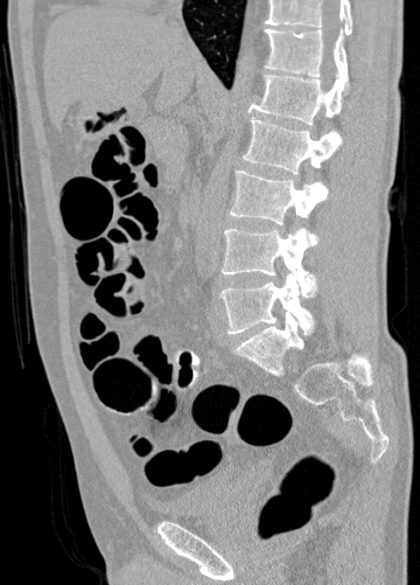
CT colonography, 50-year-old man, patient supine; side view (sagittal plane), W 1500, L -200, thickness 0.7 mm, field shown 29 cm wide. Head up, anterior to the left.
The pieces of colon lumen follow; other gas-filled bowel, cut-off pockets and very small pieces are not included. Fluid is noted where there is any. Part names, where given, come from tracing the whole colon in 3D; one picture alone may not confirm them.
Pixels: a box is [left, top, right, bottom], an outline [x, y, x, y, ...], a point [x, y].
The plane lies in the midline. Colon lumen: 7 pieces.
1. Transverse colon: [60, 177, 112, 240]; 3.5 cm wide.
2. Cecum near the ascending colon: [94, 358, 150, 411]; 3.3 cm wide; gas-filled; some tagged residue lies along the wall.
3. Sigmoid colon: [134, 438, 150, 456]; 1.0 cm wide.
4. Sigmoid colon: outline [201, 441, 212, 441, 219, 447, 221, 453, 219, 460, 209, 471, 196, 474, 191, 480, 169, 485, 155, 485, 149, 480, 145, 467, 155, 455, 164, 451, 186, 453, 191, 446]; 2.3 cm wide.
5. Sigmoid colon: [192, 385, 238, 432]; 2.5 cm wide.
6. Rectosigmoid region: [238, 395, 291, 445]; 3.2 cm wide.
7. Rectum: outline [309, 458, 331, 469, 333, 478, 328, 494, 311, 504, 309, 519, 300, 527, 263, 537, 259, 533, 263, 508, 272, 497, 282, 494, 281, 487, 287, 474, 300, 461]; 2.9 cm wide.